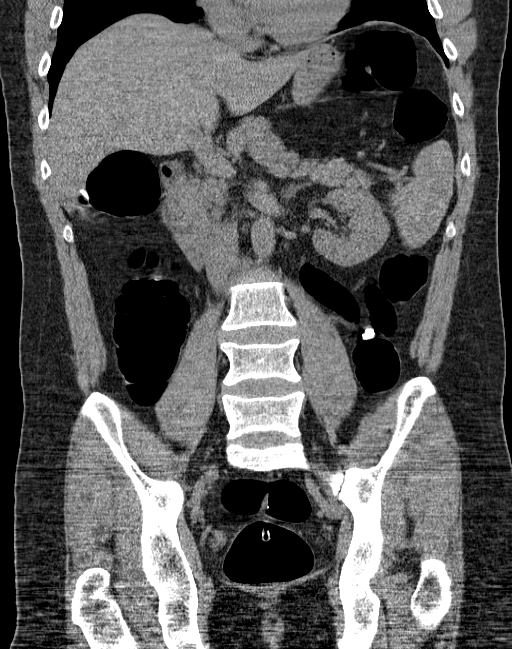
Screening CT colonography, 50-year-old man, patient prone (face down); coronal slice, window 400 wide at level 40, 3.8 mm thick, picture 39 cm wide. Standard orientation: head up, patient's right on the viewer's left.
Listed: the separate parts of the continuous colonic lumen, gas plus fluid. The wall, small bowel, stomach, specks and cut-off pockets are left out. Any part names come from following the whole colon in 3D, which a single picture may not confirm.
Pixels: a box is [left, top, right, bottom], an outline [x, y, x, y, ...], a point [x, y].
Colon lumen: 11 pieces.
Loop of colon, on the patient's right, at [87, 152, 158, 214]: 4.2 cm wide, gas-filled; some tagged residue lies along the wall. Loop of colon, on the patient's right, at [114, 281, 188, 379]: 4.5 cm wide, no fluid. Loop of colon, on the patient's right, at [129, 384, 163, 403]: 1.4 cm wide, gas-filled, no fluid. Loop of colon, near the midline, at [224, 481, 263, 512]: 2.2 cm wide, filled with gas. Rectum, near the midline, at [224, 523, 312, 581]: 4.2 cm wide, gas, with bright residue at its wall. Loop of colon, near the midline, at [269, 481, 310, 521]: 2.6 cm wide, no fluid. Loop of colon, on the patient's left, at [350, 73, 368, 86]: 0.8 cm wide, gas-filled, no fluid. Loop of colon, on the patient's left, at [354, 340, 397, 390]: 2.7 cm wide, gas-filled; some tagged residue lies along the wall. Loop of colon, on the patient's left, at [362, 32, 415, 89]: 3.1 cm wide, gas only. Loop of colon, on the patient's left, at [381, 255, 425, 299]: 2.4 cm wide, gas-filled, no fluid. Loop of colon, on the patient's left, at [394, 93, 445, 137]: 3.3 cm wide, gas-filled, no fluid.